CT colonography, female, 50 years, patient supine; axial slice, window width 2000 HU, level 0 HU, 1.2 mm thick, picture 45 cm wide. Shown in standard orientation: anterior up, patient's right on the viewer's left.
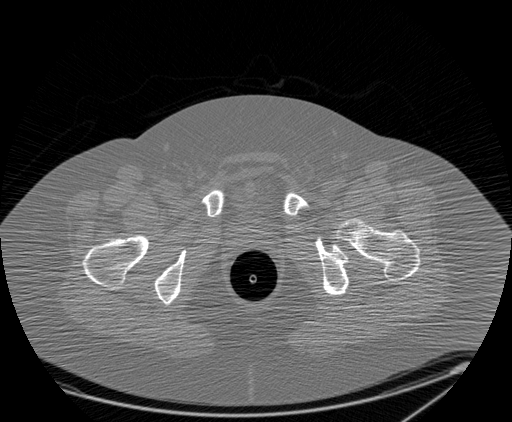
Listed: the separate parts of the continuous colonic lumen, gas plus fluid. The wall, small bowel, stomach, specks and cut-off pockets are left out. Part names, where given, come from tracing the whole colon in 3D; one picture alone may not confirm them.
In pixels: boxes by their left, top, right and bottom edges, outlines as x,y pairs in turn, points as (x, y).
The slice lies about 17 cm below the iliac crests. Colon lumen: one piece.
1. Rectum, near the midline: (l=230, t=251, r=276, b=300); 3.4 cm wide; gas, with bright residue at its wall.
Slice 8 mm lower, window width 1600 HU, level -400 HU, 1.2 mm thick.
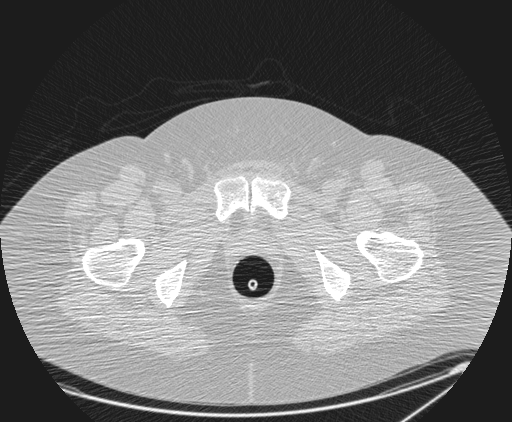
The open lumen of the colon shows in one place.
1. Rectum, near the midline: (l=233, t=256, r=273, b=296); 3.1 cm wide; gas-filled, no fluid.
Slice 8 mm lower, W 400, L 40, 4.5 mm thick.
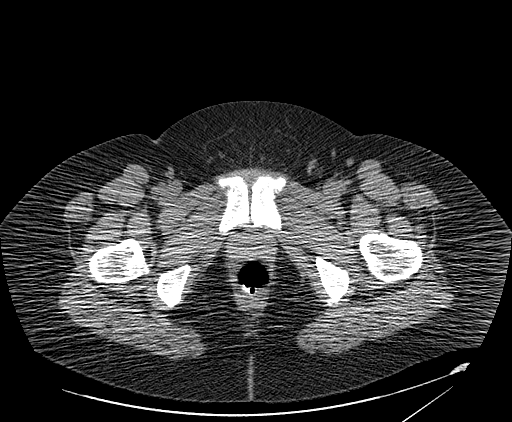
Colon lumen: one piece.
1. Rectum, near the midline: (l=241, t=266, r=265, b=284); 0.9 cm wide; gas, with bright residue at its wall.